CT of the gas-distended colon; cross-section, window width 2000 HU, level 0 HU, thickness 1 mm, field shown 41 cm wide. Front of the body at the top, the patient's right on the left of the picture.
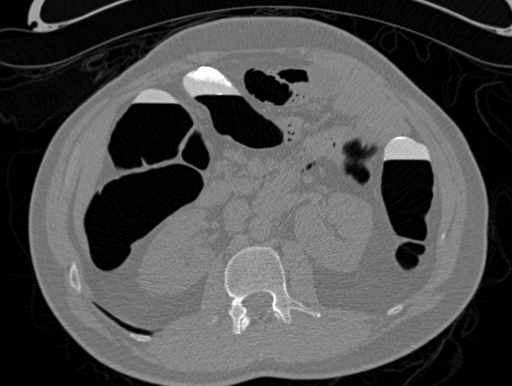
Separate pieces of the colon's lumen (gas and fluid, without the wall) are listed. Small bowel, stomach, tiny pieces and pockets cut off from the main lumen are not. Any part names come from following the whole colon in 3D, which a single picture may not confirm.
Positions are pixels; a box gives two corners and an outline is an SVG path.
The fluid lies against the front wall of the bowel, so the patient is prone (face down).
Height: about 8 cm above the top of the iliac crests. Colon lumen: 7 pieces.
Hepatic flexure, on the patient's right, at outline M176 164L200 175L202 186L196 197L131 242L128 254L117 266L98 267L85 228V215L95 194L100 195L108 183L123 176Z: 4.9 cm wide, no fluid. Transverse colon, on the patient's right, at x1=108 y1=89 x2=192 y2=167: 4.9 cm wide, about 10% fluid, tagged (440 HU), up to 13 mm deep, fluid at x1=132 y1=89 x2=179 y2=104. Transverse colon, on the patient's right, at outline M195 133L200 136V139L208 155L206 167L203 169L186 161L182 156V152L190 137Z: 1.8 cm wide, filled with gas. Transverse colon, near the midline, at outline M200 66L219 70L249 106L279 130L281 141L272 146L251 147L227 133H220L214 126L208 107L192 95V70Z: 3.1 cm wide, about 30% fluid, tagged (810 HU), up to 25 mm deep, fluid at x1=192 y1=66 x2=240 y2=96. Transverse colon, on the patient's left, at outline M355 142L357 143L359 149L360 150H363L362 152L364 154L365 153L362 157L358 158L355 162L357 166H359L361 168L363 167L368 173L367 179L365 181H362L361 182H360L351 172L350 173L348 172L347 170V165L350 166L352 163L353 164L354 163V158L349 155L350 153L347 152V148L351 145L352 143Z: 1.0 cm wide, filled with gas. Descending colon, on the patient's left, at x1=382 y1=136 x2=432 y2=239: 4.0 cm wide, 20% of it is fluid, tagged (500 HU), up to 22 mm deep, fluid at x1=384 y1=136 x2=430 y2=162. Descending colon, on the patient's left, at outline M409 242L421 245L424 249L421 253H418L416 255L417 262L415 265L406 268L399 262L396 257V254L400 246Z: 1.6 cm wide, gas only.